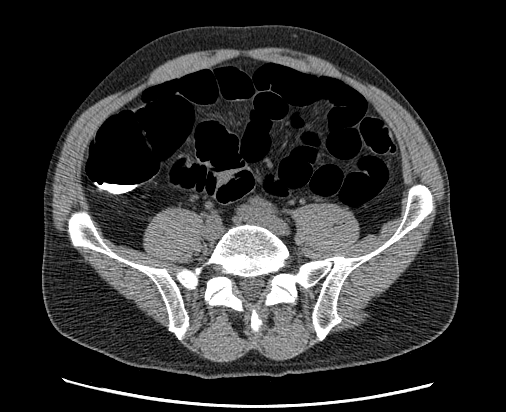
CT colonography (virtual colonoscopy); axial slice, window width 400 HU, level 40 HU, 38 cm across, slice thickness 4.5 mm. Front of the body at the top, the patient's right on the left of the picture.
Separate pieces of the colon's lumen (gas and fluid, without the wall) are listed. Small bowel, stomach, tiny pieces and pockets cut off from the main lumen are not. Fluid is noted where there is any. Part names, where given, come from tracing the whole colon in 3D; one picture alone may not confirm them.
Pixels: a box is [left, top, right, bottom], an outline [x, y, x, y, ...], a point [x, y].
Position: supine (lying on the back), as the fluid layers on the posterior side.
Level: about 4 cm below the iliac crests. 3 separate pieces of colon lumen.
| Part | Side | Place | Width | Content |
| --- | --- | --- | --- | --- |
| cecum-ascending junction | on the patient's right | outline [127, 111, 132, 114, 156, 170, 135, 187, 112, 192, 94, 183, 87, 172, 87, 164, 94, 160, 91, 152, 98, 144, 97, 134, 101, 128, 114, 117, 116, 129, 120, 129, 124, 123, 121, 113] | 4.1 cm | about 10% fluid, tagged (1070 HU), up to 9 mm deep, fluid at [94, 181, 137, 192] |
| cecum | on the patient's right | [139, 98, 192, 155] | 3.2 cm | gas |
| sigmoid-descending junction | on the patient's left | outline [365, 119, 376, 120, 379, 122, 379, 128, 382, 131, 386, 129, 386, 135, 389, 140, 386, 150, 381, 152, 377, 151, 367, 141, 361, 129, 361, 124] | 1.4 cm | gas |
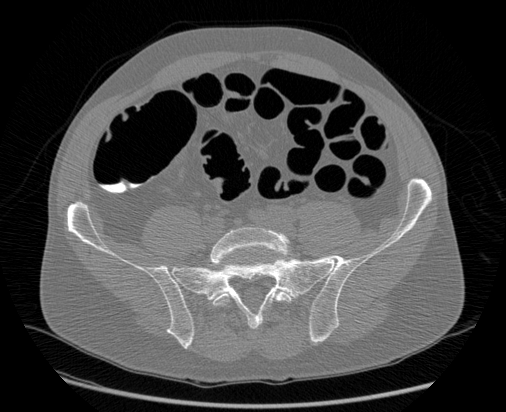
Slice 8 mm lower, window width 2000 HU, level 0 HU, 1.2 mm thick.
2 separate pieces of colon lumen.
| Part | Side | Place | Width | Content |
| --- | --- | --- | --- | --- |
| cecum near the ascending colon | on the patient's right | outline [165, 91, 181, 93, 194, 108, 195, 124, 187, 141, 163, 168, 140, 185, 120, 192, 101, 187, 94, 174, 94, 161, 104, 134, 105, 143, 113, 136, 111, 123, 118, 115, 125, 122, 129, 118, 126, 109, 134, 107, 138, 112, 156, 94] | 4.5 cm | 5% of it is fluid, tagged (1070 HU), up to 11 mm deep, fluid at [100, 178, 140, 192] |
| sigmoid-descending junction | on the patient's left | [361, 117, 384, 149] | 1.6 cm | gas |
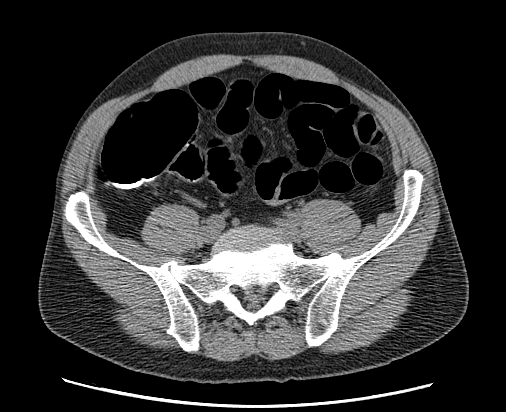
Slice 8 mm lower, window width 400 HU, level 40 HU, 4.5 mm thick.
Colon lumen: 3 pieces.
| Part | Side | Place | Width | Content |
| --- | --- | --- | --- | --- |
| cecum near the ascending colon | on the patient's right | outline [173, 90, 183, 92, 194, 105, 195, 127, 151, 180, 132, 187, 112, 184, 102, 156, 111, 130, 115, 136, 120, 130, 116, 121, 126, 112, 130, 122, 135, 115, 134, 105, 148, 103, 160, 93] | 4.2 cm | fluid fills about 5%, contrast-tagged, about 840 HU, fluid at [112, 176, 150, 187] |
| sigmoid colon | near the midline | [246, 142, 256, 158] | 0.6 cm | gas |
| sigmoid-descending junction | on the patient's left | [359, 116, 373, 140] | 1.0 cm | gas |